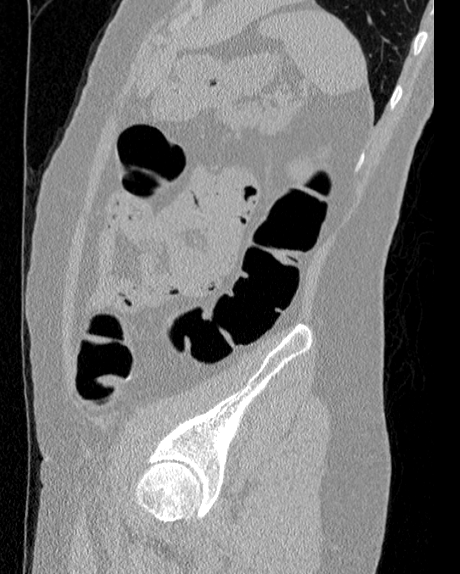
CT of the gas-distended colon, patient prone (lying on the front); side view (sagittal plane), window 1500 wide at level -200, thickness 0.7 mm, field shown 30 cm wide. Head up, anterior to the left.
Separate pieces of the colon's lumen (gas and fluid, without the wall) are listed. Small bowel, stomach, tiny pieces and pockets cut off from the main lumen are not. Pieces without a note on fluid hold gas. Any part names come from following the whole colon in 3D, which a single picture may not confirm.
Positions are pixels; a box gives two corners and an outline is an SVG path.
The plane lies 7 cm left of the midline. 7 separate pieces of colon lumen.
| Part | Place | Width |
| --- | --- | --- |
| sigmoid-descending junction | x1=76 y1=341 x2=131 y2=399 | 2.0 cm |
| sigmoid-descending junction | x1=89 y1=316 x2=122 y2=339 | 1.3 cm |
| transverse colon | x1=118 y1=126 x2=184 y2=179 | 2.7 cm |
| transverse colon | x1=123 y1=171 x2=156 y2=195 | 1.4 cm |
| descending colon | outline M250 247L270 253L283 266L297 268L298 281L289 304L284 309L275 306L273 310L279 315L274 322L247 344H236L229 331L219 324L218 332L231 351L217 361L205 362L194 357L192 342L186 334L183 349H178L170 337L175 322L197 308L202 320L211 322L221 297H233L235 283L240 277H249L242 267Z | 3.1 cm |
| descending colon | x1=254 y1=189 x2=326 y2=250 | 3.4 cm |
| descending colon near the splenic flexure | x1=307 y1=173 x2=329 y2=194 | 1.1 cm |